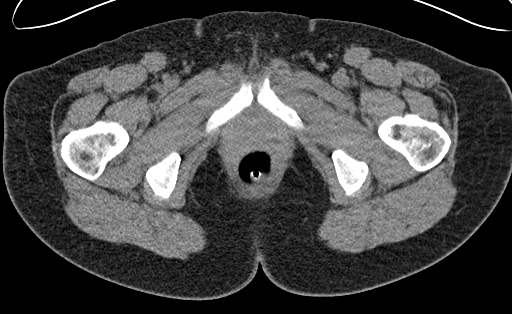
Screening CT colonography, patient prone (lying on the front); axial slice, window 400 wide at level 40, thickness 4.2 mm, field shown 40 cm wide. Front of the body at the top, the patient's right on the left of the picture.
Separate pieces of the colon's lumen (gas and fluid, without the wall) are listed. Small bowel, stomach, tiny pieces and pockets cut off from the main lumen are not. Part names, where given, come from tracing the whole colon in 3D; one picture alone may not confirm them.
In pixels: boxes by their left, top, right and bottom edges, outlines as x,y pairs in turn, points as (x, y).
The slice lies about 18 cm below the top of the iliac crests. The open lumen of the colon shows in one place.
1. Rectum, near the midline: outline (257,154,258,156,264,155,267,157,267,161,264,167,260,169,258,166,253,165,247,170,246,173,244,173,242,166,246,159,251,158); 0.9 cm wide; no fluid.